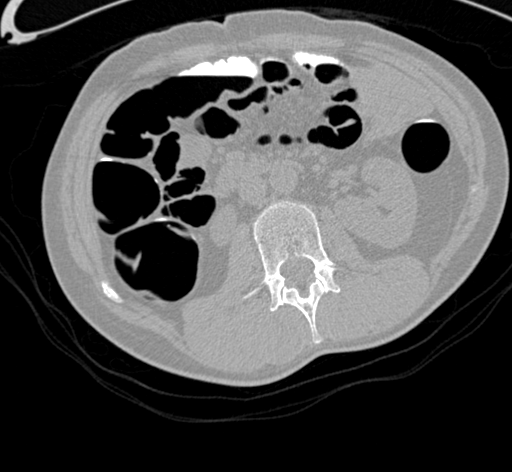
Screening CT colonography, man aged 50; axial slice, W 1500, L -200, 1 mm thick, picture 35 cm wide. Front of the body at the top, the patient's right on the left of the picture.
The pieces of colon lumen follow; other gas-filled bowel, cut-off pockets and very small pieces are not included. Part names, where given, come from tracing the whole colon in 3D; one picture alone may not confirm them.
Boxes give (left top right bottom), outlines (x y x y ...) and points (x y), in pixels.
The fluid lies against the anterior wall of the bowel, so the patient is prone.
The slice lies about 5 cm above the iliac crests. The open lumen of the colon shows in 4 places.
1. Transverse colon near the hepatic flexure, on the patient's right: (93 157 159 233); 3.9 cm wide; a little fluid, contrast-tagged, about 780 HU, up to 3 mm deep, fluid at (102 157 111 161).
2. Transverse colon, on the patient's right: outline (231 56 247 57 254 63 254 75 247 87 240 91 224 88 214 100 206 101 186 116 168 114 167 129 139 134 141 139 151 140 151 148 143 156 123 157 102 150 104 135 115 134 107 123 130 97 141 90 151 90 201 62 213 63); 2.8 cm wide; fluid fills about 20%, contrast-tagged, about 870 HU, up to 16 mm deep, fluid at (178 56 254 78).
3. Ascending colon, on the patient's right: (115 222 197 300); 3.8 cm wide; gas-filled; some tagged residue lies along the wall.
4. Descending colon, on the patient's left: (402 119 448 171); 3.1 cm wide; no fluid.
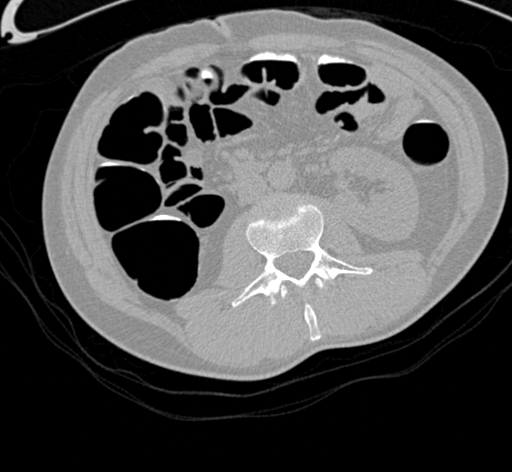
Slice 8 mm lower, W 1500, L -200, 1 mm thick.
4 separate pieces of colon lumen.
1. Transverse colon, on the patient's right: (94 167 160 230); 3.7 cm wide; gas-filled; some tagged residue lies along the wall.
2. Transverse colon, on the patient's right: (98 92 161 163); 2.8 cm wide; gas only.
3. Ascending colon, on the patient's right: (112 221 198 299); 4.8 cm wide; gas, with bright residue at its wall.
4. Descending colon, on the patient's left: (403 119 448 163); 2.8 cm wide; about 5% fluid, contrast-tagged, about 400 HU, up to 3 mm deep, fluid at (416 119 432 123).
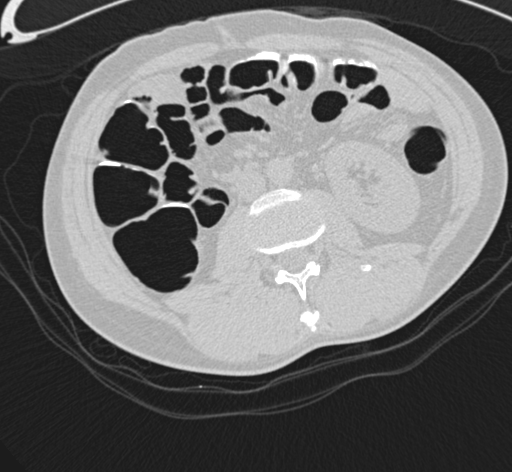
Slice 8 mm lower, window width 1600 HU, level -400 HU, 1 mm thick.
The open lumen of the colon shows in 4 places.
1. Transverse colon, on the patient's right: (94 166 157 225); 3.5 cm wide; gas-filled; some tagged residue lies along the wall.
2. Transverse colon, on the patient's right: outline (126 104 135 105 146 116 144 126 147 130 156 129 161 134 162 139 158 143 165 147 167 157 155 169 110 159 106 157 109 151 99 145 108 122 116 110); 3.0 cm wide; gas-filled; some tagged residue lies along the wall.
3. Ascending colon, on the patient's right: (113 207 197 291); 4.5 cm wide; gas-filled; some tagged residue lies along the wall.
4. Descending colon, on the patient's left: (405 127 444 172); 2.4 cm wide; gas only.